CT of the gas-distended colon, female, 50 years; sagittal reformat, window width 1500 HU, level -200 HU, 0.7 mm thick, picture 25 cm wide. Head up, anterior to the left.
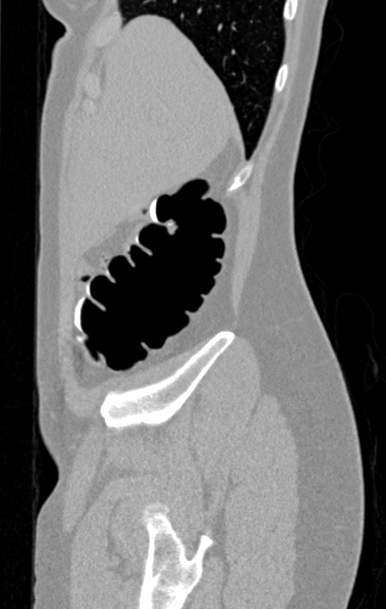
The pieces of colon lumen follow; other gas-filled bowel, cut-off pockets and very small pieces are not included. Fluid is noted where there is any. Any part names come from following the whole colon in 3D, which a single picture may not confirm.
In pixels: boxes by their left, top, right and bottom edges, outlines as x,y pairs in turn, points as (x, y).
Position: prone (lying on the front), as the fluid layers on the anterior side.
The plane lies 12 cm right of the midline. Colon lumen: one piece.
1. Ascending colon near the cecum: outline (195,180,207,185,201,200,218,203,225,219,223,230,209,235,223,243,221,257,214,259,220,268,213,285,199,294,196,310,184,310,187,324,160,347,141,341,144,358,113,369,98,350,96,359,92,355,89,335,74,321,76,306,83,298,106,310,92,296,94,278,115,283,109,265,124,256,134,267,132,246,151,256,139,240,145,227,163,226,174,235,176,221,153,220,151,204); 5.0 cm wide; under 5% fluid, tagged (720 HU), up to 8 mm deep, fluid at (l=150, t=199, r=158, b=221) and (l=74, t=298, r=85, b=330).